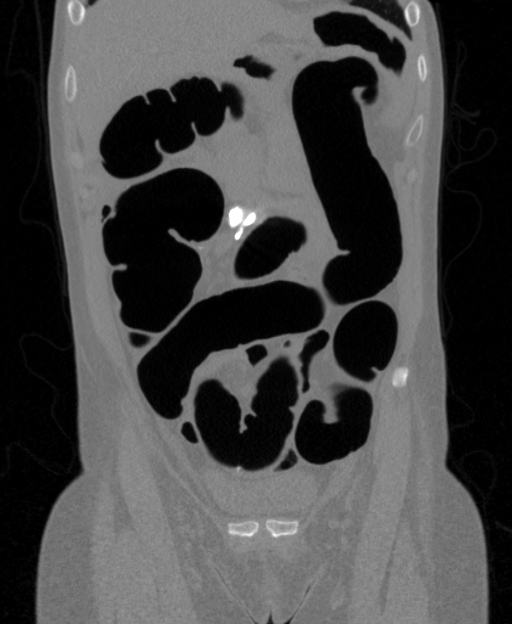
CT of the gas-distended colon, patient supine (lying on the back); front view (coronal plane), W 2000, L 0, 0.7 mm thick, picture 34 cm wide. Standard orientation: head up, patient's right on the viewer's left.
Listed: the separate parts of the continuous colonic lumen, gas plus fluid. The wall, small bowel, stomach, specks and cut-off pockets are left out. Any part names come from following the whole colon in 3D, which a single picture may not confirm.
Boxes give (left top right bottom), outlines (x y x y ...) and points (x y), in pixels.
Colon lumen: 10 pieces.
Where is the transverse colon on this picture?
Transverse colon running into the hepatic flexure, on the patient's right, outline (193 78 210 80 219 92 225 85 234 88 239 97 238 115 226 105 221 123 208 134 199 133 192 121 191 143 176 151 164 150 156 138 154 147 161 157 149 171 131 177 110 173 104 166 101 140 125 103 141 96 150 105 147 94 154 90 165 90 170 100 176 102 173 86), 3.4 cm wide, filled with gas; across the midline, outline (278 360 285 361 292 370 296 394 293 404 287 406 291 427 278 453 272 461 254 469 217 459 197 425 196 397 200 387 214 381 236 400 241 434 248 428 246 416 257 416 252 405 259 381), 2.9 cm wide, gas only; left colic (splenic) flexure running into the transverse colon, on the patient's left, outline (349 57 365 61 375 73 371 100 363 98 366 85 355 85 350 94 359 108 365 143 384 174 395 203 401 254 395 274 387 284 371 296 340 303 325 286 324 276 333 259 351 252 339 247 314 184 295 118 293 91 298 75 311 64), 4.5 cm wide, gas-filled, no fluid.
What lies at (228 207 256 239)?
Cecum, 1.3 cm wide, fluid-filled, almost no gas, tagged (2280 HU).
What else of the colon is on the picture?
Cecum near the ascending colon, on the patient's right, (103 169 223 331), 4.6 cm wide, gas-filled, no fluid.
Upper cecum or lowest ascending colon, on the patient's right, (131 333 146 344), 0.6 cm wide, no fluid.
Sigmoid colon, across the midline, outline (276 281 296 283 315 292 322 311 317 325 210 351 191 372 186 392 179 400 179 414 167 417 158 413 140 385 138 366 145 356 202 300), 3.5 cm wide, gas-filled, no fluid.
Sigmoid colon, near the midline, outline (278 218 292 221 302 227 304 236 299 246 296 250 288 252 277 267 268 273 252 278 239 275 236 271 236 259 244 242 268 220), 2.7 cm wide, gas only.
Sigmoid colon, on the patient's left, (296 389 371 462), 2.6 cm wide, no fluid.
Junction of the sigmoid and descending colon, on the patient's left, (334 302 396 380), 3.8 cm wide, no fluid.